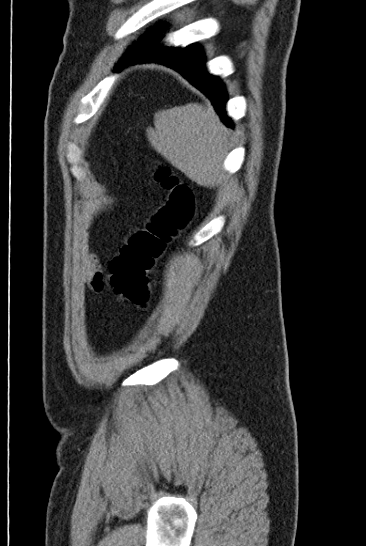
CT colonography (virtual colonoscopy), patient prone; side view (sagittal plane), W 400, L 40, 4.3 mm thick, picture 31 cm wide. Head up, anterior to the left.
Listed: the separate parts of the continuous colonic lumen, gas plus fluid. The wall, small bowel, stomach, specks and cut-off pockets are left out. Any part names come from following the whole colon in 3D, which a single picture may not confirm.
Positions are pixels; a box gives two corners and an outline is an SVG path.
The plane lies 14 cm left of the midline. Colon lumen: 6 pieces.
| Part | Place | Width | Content |
| --- | --- | --- | --- |
| descending colon | outline M141 232L163 243L155 256L147 251L142 252L152 262L142 270L144 273L142 276L146 280L145 301L137 303L123 291L116 290V286L112 283V277L116 273L111 271V263L122 255L121 251L128 247L133 238Z | 2.4 cm | gas-filled, no fluid |
| descending colon | x1=148 y1=226 x2=168 y2=240 | 0.4 cm | gas-filled, no fluid |
| descending colon | x1=153 y1=218 x2=174 y2=234 | 0.6 cm | gas only |
| descending colon | x1=156 y1=170 x2=167 y2=179 | 0.7 cm | filled with gas |
| descending colon | outline M179 186L186 188L191 196L190 198L192 203L191 214L189 218L183 221L182 225H176L172 221L160 215L164 208L170 206L169 203L173 199V192Z | 1.9 cm | gas only |
| descending colon | x1=163 y1=178 x2=175 y2=187 | 0.7 cm | no fluid |